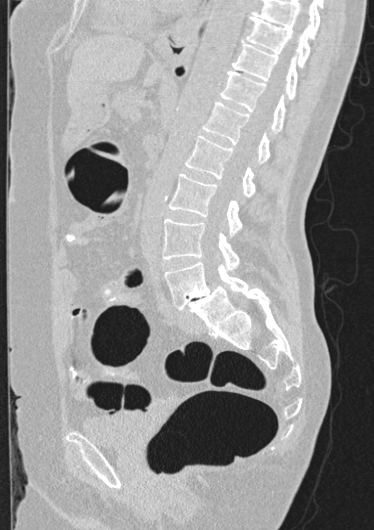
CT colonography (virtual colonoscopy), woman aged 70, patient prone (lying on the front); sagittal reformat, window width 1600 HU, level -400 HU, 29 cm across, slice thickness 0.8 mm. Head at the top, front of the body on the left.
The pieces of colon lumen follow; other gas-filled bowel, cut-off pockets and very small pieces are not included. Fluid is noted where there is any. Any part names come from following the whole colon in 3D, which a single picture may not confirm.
Boxes give (left top right bottom), outlines (x y x y ...) and points (x y), in pixels.
The plane lies in the midline. The open lumen of the colon shows in 7 places.
| Part | Place | Width |
| --- | --- | --- |
| transverse colon | outline (83 148 119 164 126 170 125 189 114 190 101 205 119 203 117 208 110 212 95 211 79 202 69 187 69 181 75 176 75 168 73 166 66 173 66 165 74 154) | 3.3 cm |
| sigmoid colon | (88 383 150 410) | 2.0 cm |
| transverse colon | (92 142 116 152) | 0.7 cm |
| cecum | (92 306 149 365) | 4.2 cm |
| rectum | (147 391 277 473) | 5.6 cm |
| sigmoid colon | (166 342 211 381) | 2.3 cm |
| sigmoid colon | (211 351 264 389) | 2.3 cm |